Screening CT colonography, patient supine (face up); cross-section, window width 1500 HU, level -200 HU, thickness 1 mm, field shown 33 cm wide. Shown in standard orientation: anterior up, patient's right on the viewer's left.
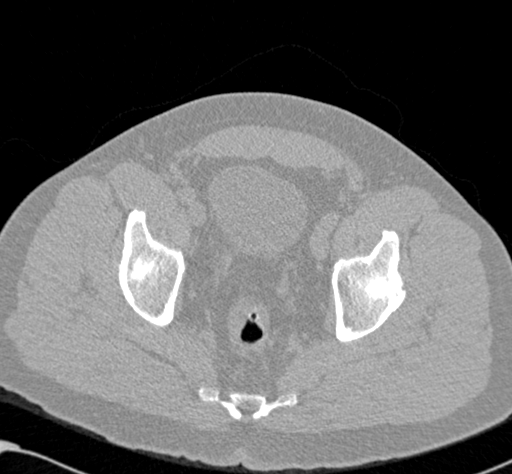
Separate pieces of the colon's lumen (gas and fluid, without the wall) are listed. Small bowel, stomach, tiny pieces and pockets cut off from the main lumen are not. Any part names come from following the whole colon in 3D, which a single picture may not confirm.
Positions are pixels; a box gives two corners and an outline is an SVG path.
Height: about 11 cm below the top of the iliac crests. Colon lumen: one piece.
1. Rectum, near the midline: x1=242 y1=323 x2=261 y2=341; 1.0 cm wide; no fluid.